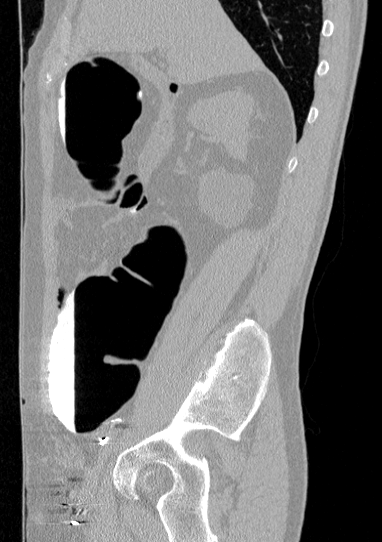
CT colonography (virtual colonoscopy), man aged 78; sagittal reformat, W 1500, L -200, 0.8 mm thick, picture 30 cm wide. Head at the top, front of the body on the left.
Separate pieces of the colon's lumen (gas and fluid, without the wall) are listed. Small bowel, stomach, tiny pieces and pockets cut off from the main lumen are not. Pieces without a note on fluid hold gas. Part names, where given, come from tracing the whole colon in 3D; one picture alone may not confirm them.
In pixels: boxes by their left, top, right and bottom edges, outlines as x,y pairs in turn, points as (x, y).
Patient prone (lying on the front): fluid settles along the anterior wall.
The plane lies 6 cm right of the midline. The open lumen of the colon shows in 2 places.
1. Colon: outline (156,226,173,228,182,241,185,263,177,292,143,359,110,354,102,357,104,364,134,365,138,369,131,396,94,428,72,431,56,416,49,397,49,346,59,311,71,292,88,278,108,277,117,283,112,274,118,267,152,286,122,260,134,246,147,240,149,231); 5.9 cm wide; about 20% fluid, contrast-tagged, about 970 HU, up to 23 mm deep, fluid at (l=48, t=290, r=76, b=431).
2. Colon: (l=58, t=57, r=140, b=189); 6.1 cm wide; 5% of it is fluid, contrast-tagged, about 660 HU, up to 7 mm deep, fluid at (l=58, t=81, r=66, b=141).